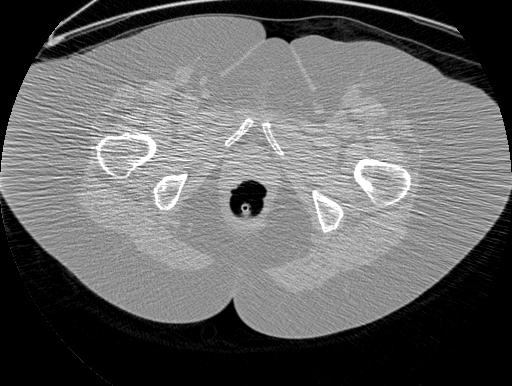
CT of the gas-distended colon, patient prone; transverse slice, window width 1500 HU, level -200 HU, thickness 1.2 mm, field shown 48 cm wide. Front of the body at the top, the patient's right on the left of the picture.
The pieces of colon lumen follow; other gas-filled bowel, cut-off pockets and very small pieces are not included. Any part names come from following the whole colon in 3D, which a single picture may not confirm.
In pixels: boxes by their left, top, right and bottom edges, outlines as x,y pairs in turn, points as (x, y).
The slice lies about 18 cm below the top of the iliac crests. The open lumen of the colon shows in one place.
Rectum, near the midline, at (l=230, t=181, r=265, b=214): 2.0 cm wide, gas-filled; some tagged residue lies along the wall.
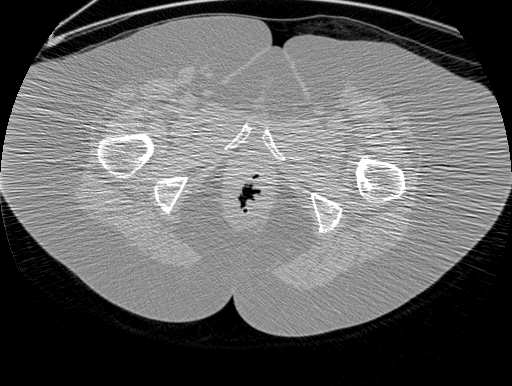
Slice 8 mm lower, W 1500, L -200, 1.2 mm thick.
The open lumen of the colon shows in one place.
Rectum, near the midline, at (l=239, t=188, r=259, b=206): 0.7 cm wide, gas-filled; some tagged residue lies along the wall.